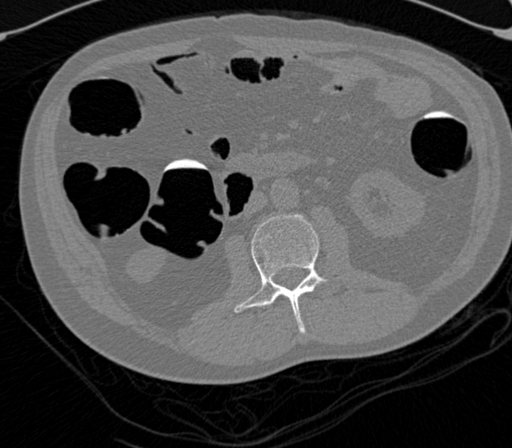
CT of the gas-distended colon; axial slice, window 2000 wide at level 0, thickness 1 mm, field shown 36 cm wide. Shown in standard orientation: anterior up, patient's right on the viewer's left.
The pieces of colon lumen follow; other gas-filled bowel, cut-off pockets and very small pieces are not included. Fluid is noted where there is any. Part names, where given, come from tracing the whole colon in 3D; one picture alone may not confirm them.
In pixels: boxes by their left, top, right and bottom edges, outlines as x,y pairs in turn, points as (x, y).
Position: prone (lying on the front), as the fluid layers on the front side.
Height: about 7 cm above the iliac crests. The open lumen of the colon shows in 4 places.
1. Colonic loop, on the patient's right: (l=64, t=163, r=148, b=236); 3.8 cm wide.
2. Colonic loop, on the patient's right: (l=69, t=80, r=140, b=135); 3.8 cm wide.
3. Colonic loop, on the patient's right: outline (177,160,192,160,205,166,222,211,209,209,208,215,220,222,221,227,213,241,199,239,195,243,202,250,194,257,149,242,141,233,143,222,167,232,162,223,149,216,149,211,154,205,165,203,158,192,166,167); 3.6 cm wide; fluid fills about 5%, tagged (1000 HU), up to 9 mm deep, fluid at (l=166, t=160, r=205, b=171).
4. Colonic loop, on the patient's left: (l=411, t=112, r=466, b=176); 3.8 cm wide; about 5% fluid, tagged (910 HU), up to 6 mm deep, fluid at (l=421, t=112, r=454, b=120).